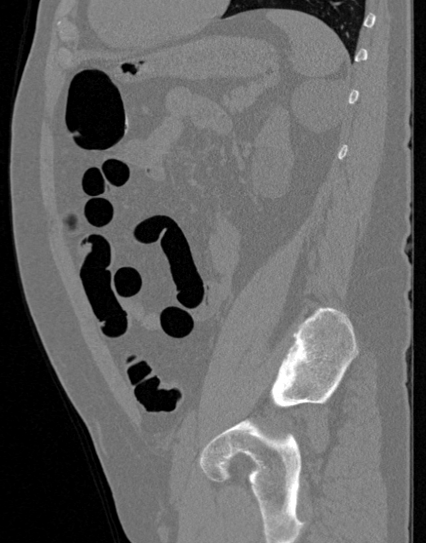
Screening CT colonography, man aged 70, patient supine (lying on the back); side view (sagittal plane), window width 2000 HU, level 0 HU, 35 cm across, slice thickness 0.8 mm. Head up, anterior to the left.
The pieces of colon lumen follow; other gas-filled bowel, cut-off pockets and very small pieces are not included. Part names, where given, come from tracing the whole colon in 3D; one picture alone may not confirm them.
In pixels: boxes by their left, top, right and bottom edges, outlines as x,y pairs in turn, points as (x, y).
The plane lies 6 cm left of the midline. Colon lumen: 3 pieces.
1. Transverse colon: (l=66, t=70, r=124, b=148); 4.5 cm wide; no fluid.
2. Sigmoid colon: outline (141,362,144,362,150,368,150,370,137,382,132,383,128,373,128,369); 1.3 cm wide; gas only.
3. Sigmoid colon: outline (155,376,158,379,158,384,156,386,157,390,169,391,173,389,179,393,174,407,170,410,148,410,137,399,135,394,137,385); 1.8 cm wide; gas only.